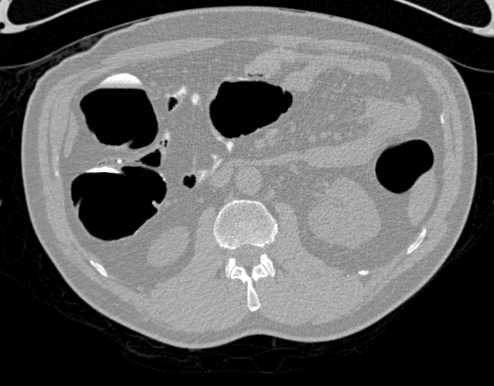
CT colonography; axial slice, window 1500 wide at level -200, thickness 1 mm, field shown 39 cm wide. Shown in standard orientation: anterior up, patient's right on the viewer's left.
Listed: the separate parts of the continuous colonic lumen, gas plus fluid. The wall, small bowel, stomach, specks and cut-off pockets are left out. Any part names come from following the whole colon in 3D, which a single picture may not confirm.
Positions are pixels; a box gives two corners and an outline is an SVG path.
Position: prone (face down), as the fluid layers on the front side.
The slice lies about 9 cm above the iliac crests. The open lumen of the colon shows in 4 places.
1. Ascending colon, on the patient's right: x1=72 y1=167 x2=165 y2=239; 5.0 cm wide; under 5% fluid, contrast-tagged, about 900 HU, up to 5 mm deep, fluid at x1=90 y1=167 x2=115 y2=173.
2. Transverse colon, on the patient's right: x1=80 y1=73 x2=156 y2=148; 4.7 cm wide; about 15% fluid, tagged (460 HU), up to 13 mm deep, fluid at x1=99 y1=73 x2=141 y2=89.
3. Transverse colon, near the midline: x1=210 y1=77 x2=291 y2=137; 4.2 cm wide; a little fluid, not tagged, about 50 HU, up to 5 mm deep, fluid at x1=229 y1=77 x2=252 y2=82.
4. Descending colon, on the patient's left: x1=376 y1=140 x2=432 y2=192; 3.3 cm wide; gas-filled, no fluid.